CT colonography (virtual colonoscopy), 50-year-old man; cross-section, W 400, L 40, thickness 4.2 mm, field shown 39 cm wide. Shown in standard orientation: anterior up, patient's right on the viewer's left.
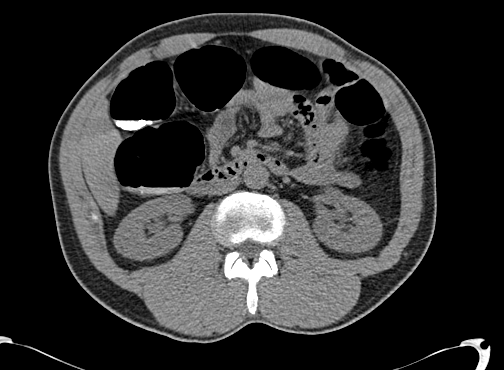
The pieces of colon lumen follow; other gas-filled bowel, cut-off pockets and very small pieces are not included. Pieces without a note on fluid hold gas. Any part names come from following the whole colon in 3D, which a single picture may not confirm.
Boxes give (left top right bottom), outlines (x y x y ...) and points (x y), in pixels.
Position: supine (lying on the back), as the fluid layers on the back side.
Level: about 6 cm above the iliac crests. 4 separate pieces of colon lumen.
1. Transverse colon near the right colic (hepatic) flexure, on the patient's right: (111 62 174 128); 3.9 cm wide; fluid fills about 10%, contrast-tagged, about 1030 HU, up to 8 mm deep, fluid at (116 119 153 128).
2. Ascending colon, on the patient's right: (116 123 203 195); 3.9 cm wide; 10% of it is fluid, not tagged, about 90 HU, up to 9 mm deep, fluid at (124 184 189 195).
3. Transverse colon, on the patient's right: (175 47 243 110); 3.9 cm wide.
4. Descending colon, on the patient's left: (336 81 383 123); 3.0 cm wide.